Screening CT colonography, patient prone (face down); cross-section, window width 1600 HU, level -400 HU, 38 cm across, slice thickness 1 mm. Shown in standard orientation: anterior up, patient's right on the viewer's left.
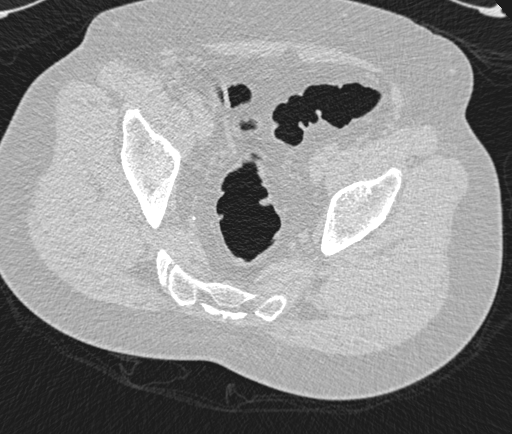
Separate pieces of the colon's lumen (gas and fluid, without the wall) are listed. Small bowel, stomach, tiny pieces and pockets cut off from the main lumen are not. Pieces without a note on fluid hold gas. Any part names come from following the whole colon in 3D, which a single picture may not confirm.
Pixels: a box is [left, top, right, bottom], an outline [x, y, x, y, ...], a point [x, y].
The slice lies about 10 cm below the top of the iliac crests. Colon lumen: 2 pieces.
1. Rectum near the sigmoid colon, near the midline: outline [248, 163, 254, 164, 259, 183, 267, 193, 257, 201, 258, 204, 272, 206, 280, 224, 269, 240, 271, 243, 249, 260, 235, 255, 228, 247, 220, 225, 224, 214, 217, 212, 218, 201, 225, 193, 222, 189, 225, 178]; 3.7 cm wide.
2. Sigmoid colon, on the patient's left: outline [354, 83, 379, 94, 376, 103, 368, 111, 338, 127, 323, 118, 322, 111, 316, 108, 314, 113, 317, 118, 314, 122, 309, 120, 307, 125, 301, 120, 297, 122, 302, 131, 299, 142, 292, 144, 276, 136, 275, 130, 280, 125, 274, 120, 273, 113, 280, 104, 286, 104, 291, 96, 301, 97, 311, 86, 328, 85, 340, 89]; 2.6 cm wide.